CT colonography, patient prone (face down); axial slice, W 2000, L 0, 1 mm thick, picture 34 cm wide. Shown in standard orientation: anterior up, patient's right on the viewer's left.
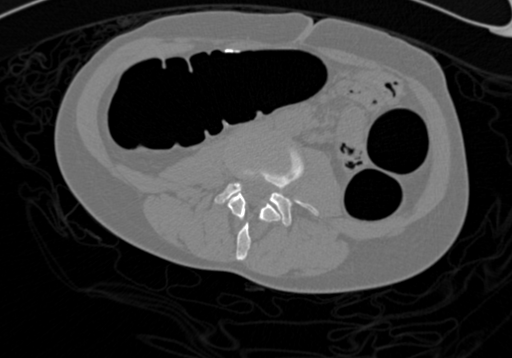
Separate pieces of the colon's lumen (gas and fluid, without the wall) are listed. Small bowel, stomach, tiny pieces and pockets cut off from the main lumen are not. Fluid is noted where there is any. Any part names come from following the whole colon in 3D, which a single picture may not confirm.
Pixels: a box is [left, top, right, bottom], an outline [x, y, x, y, ...], a point [x, y].
Height: about 3 cm above the iliac crests. The open lumen of the colon shows in 3 places.
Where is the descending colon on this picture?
On the patient's left, [345, 169, 401, 219], 3.3 cm wide.
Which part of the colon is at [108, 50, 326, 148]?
Transverse colon running into the right colic (hepatic) flexure, 5.2 cm wide, gas-filled; some tagged residue lies along the wall.
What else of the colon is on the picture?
Transverse colon, on the patient's left, [367, 109, 427, 173], 3.9 cm wide.